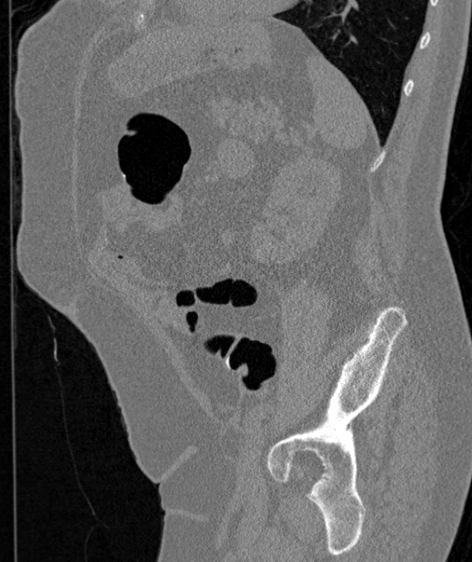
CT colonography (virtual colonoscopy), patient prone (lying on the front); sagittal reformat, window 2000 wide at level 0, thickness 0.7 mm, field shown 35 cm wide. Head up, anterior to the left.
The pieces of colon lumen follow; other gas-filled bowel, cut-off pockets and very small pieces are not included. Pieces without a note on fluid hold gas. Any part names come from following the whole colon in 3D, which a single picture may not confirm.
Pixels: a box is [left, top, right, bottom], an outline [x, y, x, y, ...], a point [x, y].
The plane lies 6 cm left of the midline. The open lumen of the colon shows in 3 places.
1. Loop of colon: [118, 113, 190, 203]; 4.5 cm wide.
2. Loop of colon: outline [215, 337, 231, 337, 233, 339, 225, 354, 222, 356, 222, 349, 220, 347, 214, 352, 213, 350, 211, 351, 208, 345, 207, 346, 207, 342, 211, 341]; 0.9 cm wide.
3. Loop of colon: outline [244, 338, 268, 345, 271, 349, 270, 354, 274, 359, 273, 374, 262, 380, 256, 388, 249, 388, 243, 380, 249, 373, 246, 361, 242, 361, 235, 368, 232, 368, 230, 364, 231, 354]; 2.0 cm wide; gas-filled; some tagged residue lies along the wall.